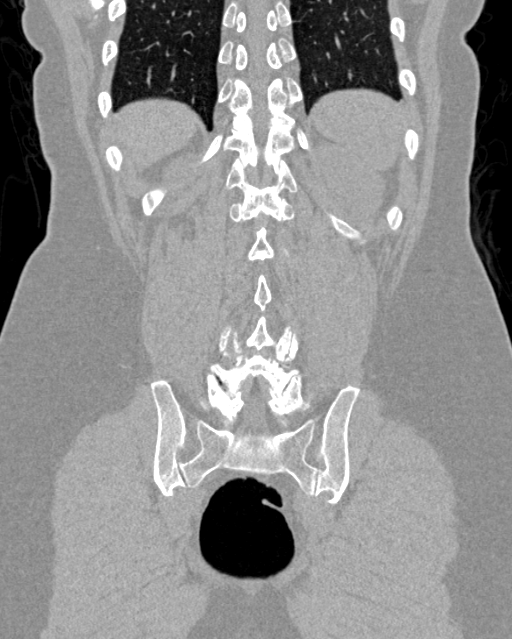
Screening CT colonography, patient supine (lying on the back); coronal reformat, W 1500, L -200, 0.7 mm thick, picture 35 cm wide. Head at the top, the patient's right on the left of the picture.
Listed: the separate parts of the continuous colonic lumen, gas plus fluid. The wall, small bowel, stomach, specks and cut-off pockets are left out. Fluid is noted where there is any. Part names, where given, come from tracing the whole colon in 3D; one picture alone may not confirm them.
In pixels: boxes by their left, top, right and bottom edges, outlines as x,y pairs in turn, points as (x, y).
One piece of colon lumen.
Rectum near the sigmoid colon, near the midline, at (l=200, t=478, r=293, b=576): 5.4 cm wide.